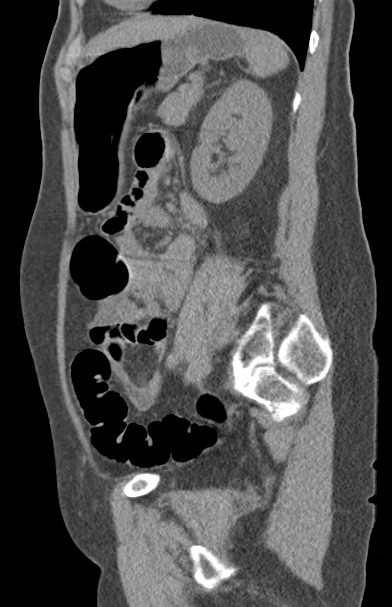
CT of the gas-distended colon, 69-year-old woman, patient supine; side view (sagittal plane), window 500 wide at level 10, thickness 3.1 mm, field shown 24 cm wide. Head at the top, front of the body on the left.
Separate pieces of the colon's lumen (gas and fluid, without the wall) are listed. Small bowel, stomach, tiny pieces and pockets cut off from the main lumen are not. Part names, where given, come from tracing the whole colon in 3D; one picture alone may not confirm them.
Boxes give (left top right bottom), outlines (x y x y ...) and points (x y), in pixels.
The plane lies 5 cm left of the midline. The open lumen of the colon shows in 3 places.
Transverse colon at (71 237 126 297): 2.5 cm wide, gas-filled, no fluid. Sigmoid colon at outline (86 351 100 353 108 369 107 374 100 370 90 376 94 384 106 387 93 394 95 399 115 393 125 406 121 419 124 425 114 438 117 446 132 424 140 426 144 432 142 441 152 448 155 443 150 426 163 424 168 416 186 421 186 434 192 434 195 425 199 430 211 430 214 440 186 459 175 457 170 448 165 460 150 464 134 463 128 456 118 459 101 450 94 442 92 429 102 428 107 421 92 423 88 419 73 377 76 357): 1.7 cm wide, no fluid. Sigmoid colon at (200 397 220 415): 1.0 cm wide, no fluid.